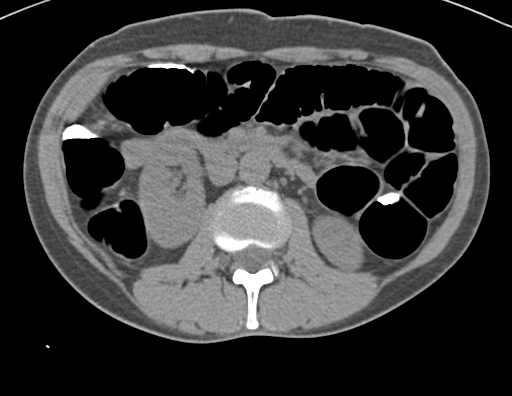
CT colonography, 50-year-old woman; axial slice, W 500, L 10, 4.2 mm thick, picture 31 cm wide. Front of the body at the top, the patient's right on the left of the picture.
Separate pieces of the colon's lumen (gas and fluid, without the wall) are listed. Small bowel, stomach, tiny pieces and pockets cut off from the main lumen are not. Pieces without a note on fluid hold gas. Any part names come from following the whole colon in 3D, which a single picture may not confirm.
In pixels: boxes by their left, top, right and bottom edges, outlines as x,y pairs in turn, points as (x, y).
Position: prone (lying on the front), as the fluid layers on the anterior side.
The slice lies about 8 cm above the top of the iliac crests. 5 separate pieces of colon lumen.
Transverse colon running into the hepatic flexure, on the patient's right, at (l=64, t=125, r=122, b=194): 2.6 cm wide, fluid fills about 15%, tagged (2280 HU), up to 10 mm deep, fluid at (l=64, t=125, r=96, b=140). Ascending colon near the hepatic flexure, on the patient's right, at outline (126,203,131,203,136,207,144,240,143,249,133,255,128,255,125,250,117,250,111,233,104,226,99,235,95,235,90,227,94,218,107,211,112,211,124,218,127,214,123,205): 1.9 cm wide. Transverse colon, on the patient's right, at (l=108, t=64, r=206, b=132): 3.3 cm wide, 5% of it is fluid, contrast-tagged, about 770 HU, up to 4 mm deep, fluid at (l=148, t=64, r=186, b=69). Transverse colon, near the midline, at (l=208, t=75, r=224, b=107): 0.8 cm wide. Descending colon, on the patient's left, at (l=361, t=194, r=425, b=256): 3.0 cm wide, 10% of it is fluid, tagged (650 HU), up to 8 mm deep, fluid at (l=377, t=194, r=399, b=206).